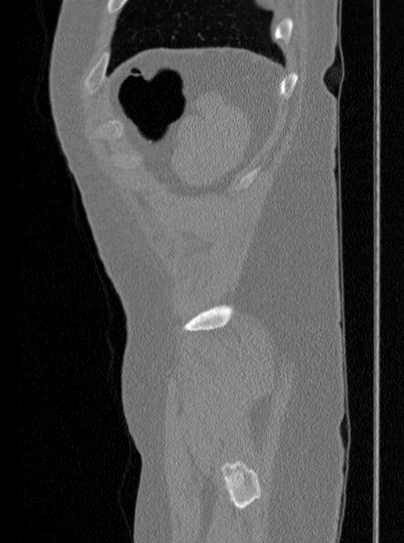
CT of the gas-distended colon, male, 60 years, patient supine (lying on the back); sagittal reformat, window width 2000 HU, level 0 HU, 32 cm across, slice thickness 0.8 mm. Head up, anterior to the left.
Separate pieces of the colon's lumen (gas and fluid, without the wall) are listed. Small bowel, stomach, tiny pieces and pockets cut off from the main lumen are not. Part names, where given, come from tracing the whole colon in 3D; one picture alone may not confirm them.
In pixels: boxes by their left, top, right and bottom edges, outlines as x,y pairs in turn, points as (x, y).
The plane lies 13 cm left of the midline. The open lumen of the colon shows in one place.
Descending colon running into the left colic (splenic) flexure at (l=119, t=70, r=184, b=139): 3.7 cm wide, gas-filled, no fluid.